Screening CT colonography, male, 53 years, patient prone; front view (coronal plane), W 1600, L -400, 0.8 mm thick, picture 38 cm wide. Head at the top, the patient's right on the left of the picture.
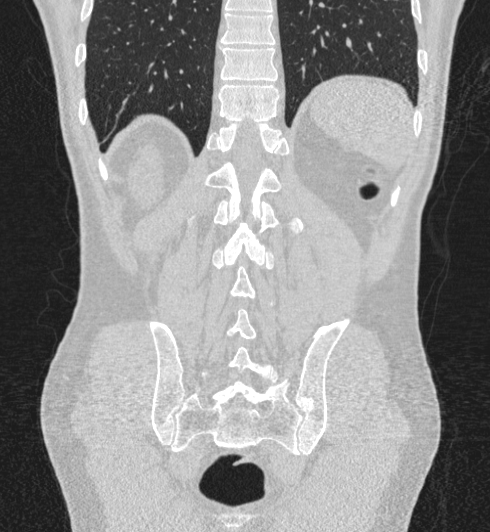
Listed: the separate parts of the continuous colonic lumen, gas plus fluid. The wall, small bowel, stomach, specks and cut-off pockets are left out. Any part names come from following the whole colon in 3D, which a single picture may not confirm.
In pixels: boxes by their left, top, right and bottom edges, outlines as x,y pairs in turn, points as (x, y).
2 separate pieces of colon lumen.
1. Rectum, near the midline: (l=200, t=455, r=263, b=504); 2.9 cm wide; gas only.
2. Colon, on the patient's left: (l=361, t=185, r=377, b=197); 0.9 cm wide; filled with gas.